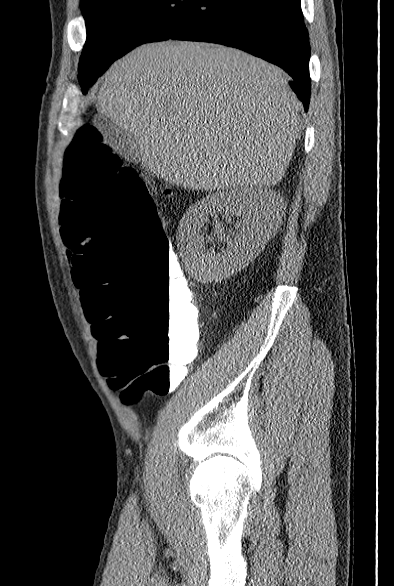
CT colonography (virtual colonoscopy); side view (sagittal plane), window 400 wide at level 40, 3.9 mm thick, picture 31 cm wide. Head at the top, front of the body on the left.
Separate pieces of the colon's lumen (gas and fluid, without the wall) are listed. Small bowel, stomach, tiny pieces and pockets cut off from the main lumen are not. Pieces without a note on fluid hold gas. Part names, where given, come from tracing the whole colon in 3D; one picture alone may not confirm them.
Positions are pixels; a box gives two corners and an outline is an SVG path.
The fluid lies against the back wall of the bowel, so the patient is supine (face up).
The plane lies 10 cm right of the midline. The open lumen of the colon shows in 2 places.
1. Loop of colon: outline M87 126L99 139L82 146L102 144L109 150L102 155L120 162L114 176L129 168L144 185L197 311L193 359L163 354L164 360L118 387L110 380L120 376L100 368L99 346L132 336L94 335L92 326L114 316L108 312L90 322L81 291L110 283L75 284L73 257L85 254L74 249L93 237L68 246L61 233L62 202L75 200L61 194L66 153Z; 6.2 cm wide; 15% of it is fluid, tagged bright, near 880 HU, up to 26 mm deep, fluid at x1=166 y1=238 x2=198 y2=360.
2. Loop of colon: outline M169 365H183L185 369V374L172 390L160 393L150 387H144L135 399L130 401L124 400L122 393L136 380L157 369L165 368V370L168 371Z; 1.9 cm wide; about 30% fluid, tagged bright, near 800 HU, up to 15 mm deep, fluid at x1=167 y1=365 x2=185 y2=391.